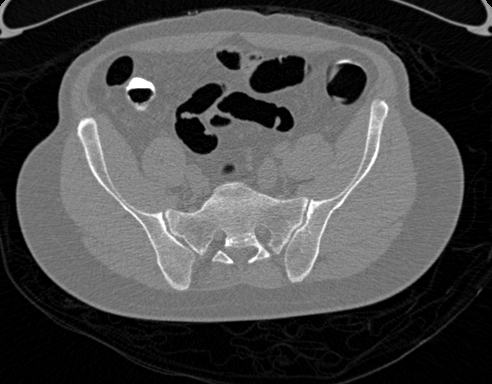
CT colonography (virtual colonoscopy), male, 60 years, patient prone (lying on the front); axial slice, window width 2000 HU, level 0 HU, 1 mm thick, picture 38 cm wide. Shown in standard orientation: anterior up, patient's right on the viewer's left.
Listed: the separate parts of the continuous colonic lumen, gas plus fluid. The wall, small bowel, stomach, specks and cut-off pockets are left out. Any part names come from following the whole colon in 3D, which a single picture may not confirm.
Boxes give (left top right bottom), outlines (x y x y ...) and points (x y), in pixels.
The slice lies about 6 cm below the iliac crests. 2 separate pieces of colon lumen.
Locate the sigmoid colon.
Near the midline, (250 56 304 92), 2.3 cm wide, no fluid.
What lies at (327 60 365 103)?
Junction of the sigmoid and descending colon, 2.3 cm wide, fluid fills about 5%, contrast-tagged, about 740 HU, up to 4 mm deep, fluid at (339 60 349 64).
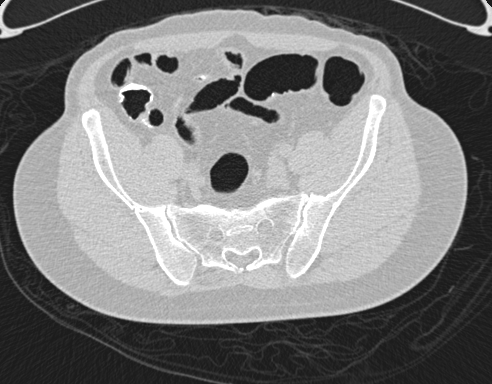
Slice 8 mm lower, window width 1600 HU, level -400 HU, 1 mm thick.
The open lumen of the colon shows in 3 places.
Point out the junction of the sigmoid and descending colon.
On the patient's left, (323 57 363 105), 2.8 cm wide, gas only.
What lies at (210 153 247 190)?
Rectosigmoid region, 2.5 cm wide, gas-filled, no fluid.
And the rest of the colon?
Sigmoid colon, on the patient's left, (244 54 317 99), 2.8 cm wide, no fluid.
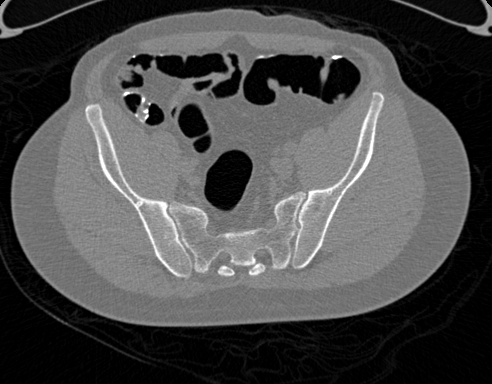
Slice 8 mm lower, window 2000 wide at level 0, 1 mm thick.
4 separate pieces of colon lumen.
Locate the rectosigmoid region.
Near the midline, (205 150 251 209), 3.1 cm wide, filled with gas.
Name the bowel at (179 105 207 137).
Sigmoid colon, 1.9 cm wide, gas only.
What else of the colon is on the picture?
Sigmoid colon, on the patient's right, (194 136 209 151), 1.0 cm wide, gas-filled, no fluid.
Sigmoid colon near the descending colon, on the patient's left, (244 55 359 104), 2.5 cm wide, gas-filled; some tagged residue lies along the wall.